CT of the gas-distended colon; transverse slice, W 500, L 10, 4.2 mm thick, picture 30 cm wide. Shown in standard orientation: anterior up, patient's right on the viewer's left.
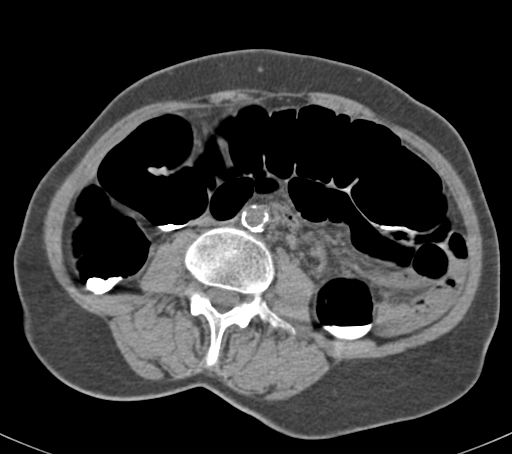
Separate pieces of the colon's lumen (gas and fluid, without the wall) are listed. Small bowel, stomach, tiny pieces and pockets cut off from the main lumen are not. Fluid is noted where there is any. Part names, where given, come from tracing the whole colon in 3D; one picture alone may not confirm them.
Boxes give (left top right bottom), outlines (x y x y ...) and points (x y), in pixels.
Position: supine, as the fluid layers on the posterior side.
The slice lies about 5 cm above the iliac crests. Colon lumen: 5 pieces.
1. Ascending colon, on the patient's right: (81 187 104 208); 1.0 cm wide.
2. Ascending colon, on the patient's right: outline (136 231 142 234 148 244 145 258 138 269 127 273 102 293 97 294 88 288 87 281 92 277 95 265 103 253 123 235); 2.0 cm wide; 20% of it is fluid, contrast-tagged, about 1680 HU, up to 12 mm deep, fluid at (87 275 123 294).
3. Transverse colon, on the patient's right: outline (166 116 183 123 189 135 188 148 174 164 148 164 144 170 155 178 169 179 185 170 195 170 205 160 211 179 210 183 204 180 206 201 202 211 190 215 183 226 170 230 118 199 99 178 100 167 113 149 143 124); 2.8 cm wide; a little fluid, tagged bright, near 1600 HU, up to 5 mm deep, fluid at (160 222 182 230).
4. Transverse colon, on the patient's left: outline (312 106 332 112 334 118 347 117 349 125 364 121 388 130 398 139 400 148 437 176 437 201 444 204 441 216 423 228 381 223 371 219 352 194 361 180 357 174 340 186 333 174 327 181 299 174 294 159 289 174 281 176 268 168 264 150 260 152 258 168 249 169 236 162 229 127 243 112 257 109 270 120 274 114 293 111 293 120 297 121 300 111); 4.3 cm wide; gas-filled; some tagged residue lies along the wall.
5. Descending colon, on the patient's left: (319 280 370 338); 2.4 cm wide; about 25% fluid, tagged (1020 HU), up to 10 mm deep, fluid at (324 322 370 338).